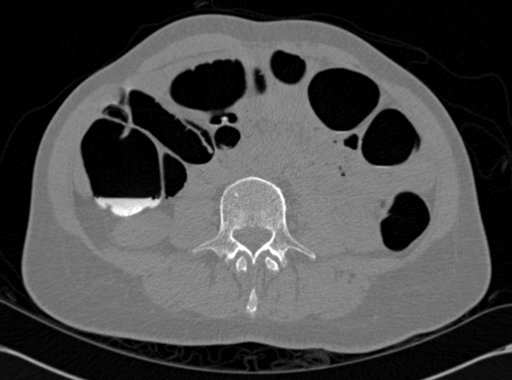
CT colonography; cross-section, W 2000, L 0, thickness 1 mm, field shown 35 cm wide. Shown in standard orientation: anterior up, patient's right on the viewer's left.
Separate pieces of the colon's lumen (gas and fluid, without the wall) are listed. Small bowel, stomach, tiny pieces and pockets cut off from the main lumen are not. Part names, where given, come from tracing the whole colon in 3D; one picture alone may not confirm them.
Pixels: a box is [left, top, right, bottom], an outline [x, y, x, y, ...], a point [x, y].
Position: supine (lying on the back), as the fluid layers on the back side.
Level: about 2 cm above the iliac crests. 7 separate pieces of colon lumen.
1. Ascending colon, on the patient's right: [81, 119, 160, 217]; 4.7 cm wide; fluid fills about 15%, tagged (700 HU), up to 15 mm deep, fluid at [95, 196, 160, 217].
2. Ascending colon, on the patient's right: [164, 154, 185, 197]; 1.4 cm wide; filled with gas.
3. Transverse colon, on the patient's right: [171, 60, 244, 110]; 3.2 cm wide; gas only.
4. Transverse colon, near the midline: [211, 113, 236, 123]; 0.5 cm wide; gas only.
5. Transverse colon, on the patient's left: [308, 69, 378, 130]; 4.0 cm wide; filled with gas.
6. Transverse colon, on the patient's left: [362, 109, 419, 164]; 3.3 cm wide; gas only.
7. Descending colon, on the patient's left: [381, 192, 428, 250]; 2.6 cm wide; filled with gas.